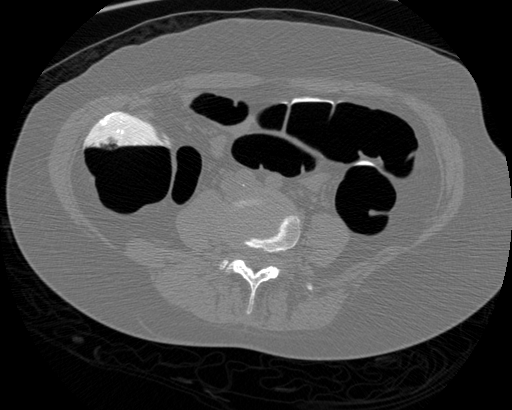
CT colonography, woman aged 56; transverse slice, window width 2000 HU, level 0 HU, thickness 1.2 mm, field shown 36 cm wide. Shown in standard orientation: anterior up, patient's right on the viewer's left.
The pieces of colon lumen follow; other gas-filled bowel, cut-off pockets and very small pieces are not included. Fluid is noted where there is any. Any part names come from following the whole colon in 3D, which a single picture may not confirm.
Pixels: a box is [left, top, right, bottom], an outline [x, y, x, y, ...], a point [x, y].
The fluid lies against the front wall of the bowel, so the patient is prone (face down).
Height: at the top of the iliac crests. Colon lumen: 4 pieces.
| Part | Side | Place | Width | Content |
| --- | --- | --- | --- | --- |
| cecum near the ascending colon | on the patient's right | [84, 110, 170, 212] | 5.4 cm | 35% of it is fluid, contrast-tagged, about 700 HU, up to 29 mm deep, fluid at [84, 110, 168, 150] |
| sigmoid colon | near the midline | outline [258, 134, 287, 141, 308, 154, 313, 159, 314, 166, 306, 170, 302, 163, 299, 173, 286, 176, 264, 167, 260, 162, 257, 168, 241, 163, 232, 153, 233, 144, 241, 137] | 2.3 cm | gas |
| transverse colon | on the patient's left | outline [302, 97, 331, 100, 329, 120, 338, 104, 350, 103, 404, 121, 416, 140, 416, 148, 405, 158, 413, 158, 409, 172, 397, 176, 385, 168, 379, 154, 369, 156, 361, 149, 350, 162, 327, 157, 287, 132, 291, 104, 286, 105, 279, 129, 260, 124, 260, 115, 266, 109] | 3.2 cm | 5% of it is fluid, contrast-tagged, about 690 HU, up to 6 mm deep, fluid at [282, 97, 333, 105] |
| descending colon near the sigmoid colon | on the patient's left | [336, 166, 395, 234] | 3.0 cm | gas, with bright residue at its wall |